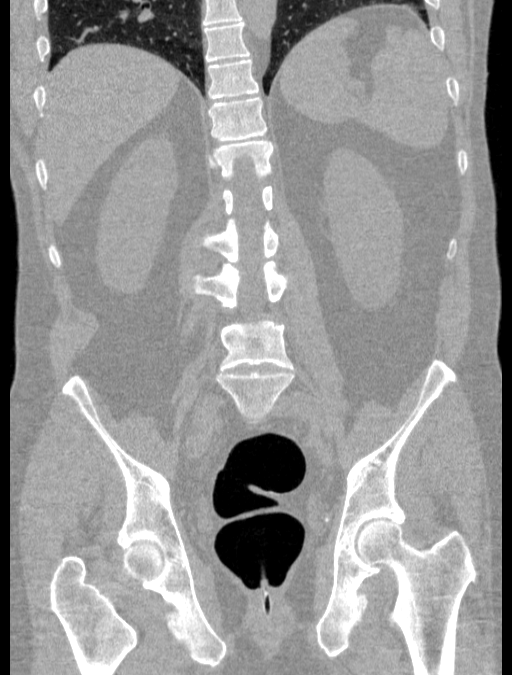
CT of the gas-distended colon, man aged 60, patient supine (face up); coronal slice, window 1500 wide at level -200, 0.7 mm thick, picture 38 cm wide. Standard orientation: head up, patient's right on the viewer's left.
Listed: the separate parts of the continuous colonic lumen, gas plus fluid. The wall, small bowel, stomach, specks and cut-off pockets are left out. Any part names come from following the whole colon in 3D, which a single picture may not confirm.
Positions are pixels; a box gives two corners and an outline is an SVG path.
The open lumen of the colon shows in 2 places.
Rectum near the sigmoid colon, near the midline, at x1=213 y1=434 x2=304 y2=517: 4.0 cm wide, gas only. Rectum, near the midline, at x1=215 y1=514 x2=303 y2=588: 4.0 cm wide, gas-filled, no fluid.